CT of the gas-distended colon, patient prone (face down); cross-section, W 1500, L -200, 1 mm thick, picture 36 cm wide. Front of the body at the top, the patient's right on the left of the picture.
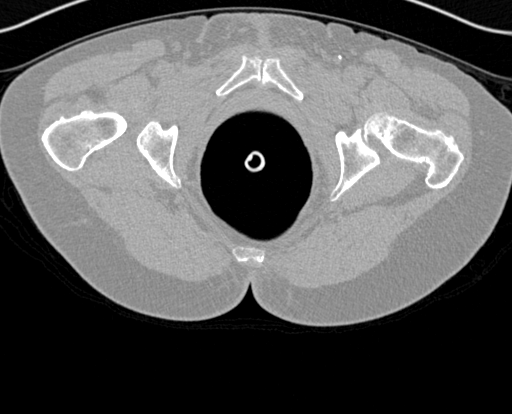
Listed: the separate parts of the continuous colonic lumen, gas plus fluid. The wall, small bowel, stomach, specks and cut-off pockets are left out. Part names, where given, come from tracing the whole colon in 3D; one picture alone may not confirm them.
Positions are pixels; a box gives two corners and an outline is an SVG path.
The slice lies about 15 cm below the top of the iliac crests. Colon lumen: one piece.
1. Rectum, across the midline: x1=201 y1=112 x2=311 y2=239 (less an island that is not lumen, at outline M253 149L259 150L264 155L266 161V164L263 169L256 173L249 172L243 165L245 157Z); 4.7 cm wide; gas, with bright residue at its wall.